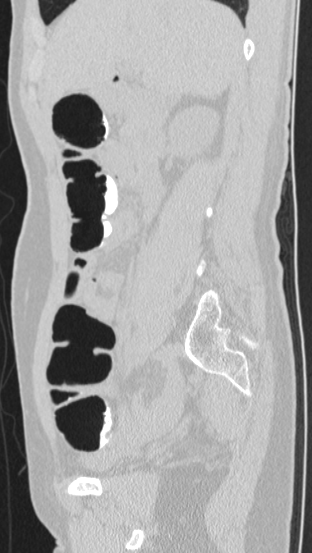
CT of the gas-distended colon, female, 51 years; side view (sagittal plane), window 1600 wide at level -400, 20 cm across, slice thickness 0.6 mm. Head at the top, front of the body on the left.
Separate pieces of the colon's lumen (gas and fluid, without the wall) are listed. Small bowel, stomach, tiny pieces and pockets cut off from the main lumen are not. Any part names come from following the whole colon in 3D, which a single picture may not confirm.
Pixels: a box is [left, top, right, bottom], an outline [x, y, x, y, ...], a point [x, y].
The fluid lies against the posterior wall of the bowel, so the patient is supine (lying on the back).
The plane lies 4 cm right of the midline. 5 separate pieces of colon lumen.
Upper cecum or lowest ascending colon at [47, 305, 114, 383]: 2.4 cm wide, gas only. Cecum at [51, 390, 75, 404]: 0.6 cm wide, gas-filled, no fluid. Hepatic flexure at [53, 95, 104, 147]: 2.8 cm wide, gas-filled; some tagged residue lies along the wall. Cecum at [56, 396, 112, 450]: 3.0 cm wide, about 15% fluid, tagged (590 HU), up to 9 mm deep, fluid at [99, 405, 112, 446]. Transverse colon near the hepatic flexure at [63, 160, 117, 250]: 2.7 cm wide, fluid fills about 15%, tagged bright, near 910 HU, up to 11 mm deep, fluid at [100, 177, 117, 240].